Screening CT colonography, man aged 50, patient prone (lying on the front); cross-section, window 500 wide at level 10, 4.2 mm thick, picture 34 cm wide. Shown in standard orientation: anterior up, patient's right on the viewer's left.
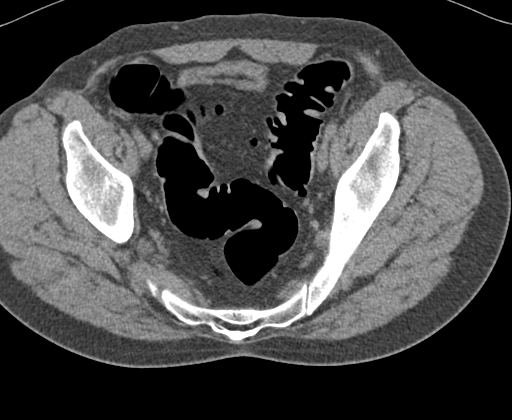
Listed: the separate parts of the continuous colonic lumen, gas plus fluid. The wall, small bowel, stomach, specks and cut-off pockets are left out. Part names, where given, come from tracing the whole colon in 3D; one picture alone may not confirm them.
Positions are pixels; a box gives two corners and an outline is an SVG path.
Level: about 11 cm below the top of the iliac crests. The open lumen of the colon shows in 4 places.
| Part | Side | Place | Width | Content |
| --- | --- | --- | --- | --- |
| cecum | on the patient's right | x1=113 y1=66 x2=180 y2=110 | 2.2 cm | filled with gas |
| sigmoid colon near the rectum | on the patient's right | outline M167 138L192 147L209 172L211 179L207 185H200L193 192L202 200H207L214 188L219 194L223 185L230 195L231 184L246 181L271 194L283 209L292 212L296 230L291 243L251 281L235 273L225 248L236 235L260 230L263 221L251 217L212 237L186 232L170 214L165 188L169 177L159 173L157 164Z | 2.9 cm | filled with gas |
| sigmoid colon | on the patient's right | x1=166 y1=117 x2=192 y2=137 | 0.9 cm | gas only |
| sigmoid colon | near the midline | outline M327 63L344 65L348 75H340L338 86L327 83L321 88L331 95L329 105L314 94H306L322 109L306 106L300 110L305 117L319 121L316 133L309 141V168L307 179L299 182L305 192L301 194L300 189L287 184L275 168L278 157L286 149L273 145L281 137L272 128H280L276 119L284 128L289 124L286 112L279 109L277 97L292 98L294 93L287 86L303 87L306 79L300 74L310 66Z | 2.0 cm | no fluid |